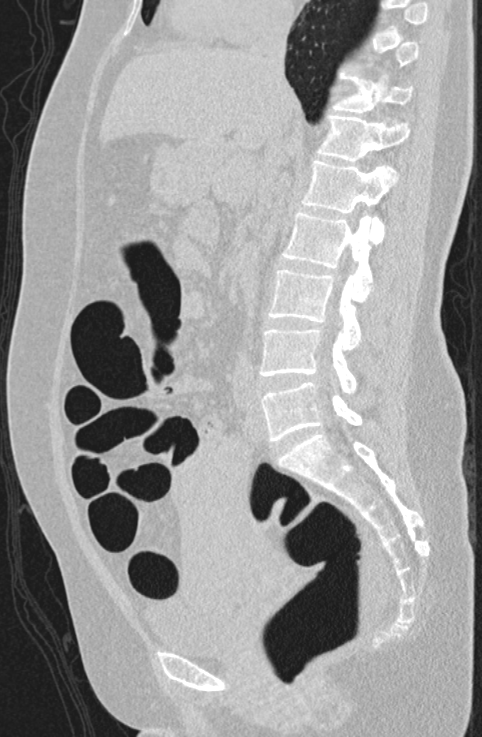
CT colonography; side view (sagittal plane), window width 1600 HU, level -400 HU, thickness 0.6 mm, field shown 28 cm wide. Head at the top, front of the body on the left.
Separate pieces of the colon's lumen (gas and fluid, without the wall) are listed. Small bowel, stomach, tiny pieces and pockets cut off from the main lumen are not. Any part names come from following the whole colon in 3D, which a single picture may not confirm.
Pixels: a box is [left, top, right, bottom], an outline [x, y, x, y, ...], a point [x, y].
The fluid lies against the posterior wall of the bowel, so the patient is supine (lying on the back).
The plane lies in the midline. The open lumen of the colon shows in 6 places.
Transverse colon at [71, 302, 145, 398]: 3.2 cm wide, gas-filled, no fluid. Sigmoid colon at [89, 493, 137, 550]: 2.7 cm wide, gas only. Transverse colon at outline [141, 243, 150, 243, 156, 248, 179, 284, 179, 325, 174, 330, 175, 335, 160, 344, 172, 359, 173, 369, 163, 373, 158, 380, 152, 370, 157, 369, 154, 358, 161, 341, 125, 258, 125, 248]: 2.3 cm wide, gas-filled, no fluid. Sigmoid colon at [129, 551, 177, 598]: 2.5 cm wide, gas only. Sigmoid colon near the rectum at outline [261, 464, 267, 464, 279, 474, 295, 480, 307, 494, 308, 503, 286, 524, 282, 524, 280, 519, 287, 501, 286, 496, 278, 497, 272, 502, 266, 518, 258, 519, 253, 514, 251, 504, 253, 483]: 1.8 cm wide, filled with gas. Rectum near the sigmoid colon at outline [322, 502, 350, 521, 355, 538, 362, 536, 376, 547, 389, 569, 390, 590, 379, 615, 351, 649, 345, 653, 330, 654, 329, 649, 315, 654, 290, 681, 285, 681, 268, 655, 264, 635, 276, 614, 325, 567, 325, 560, 308, 565, 298, 563, 286, 545, 289, 532]: 4.4 cm wide, 20% of it is fluid, not tagged, about 10 HU, fluid at outline [360, 536, 376, 547, 389, 569, 389, 594, 379, 615, 370, 622, 358, 642, 345, 653, 330, 654, 330, 650, 356, 634, 356, 564, 359, 559].